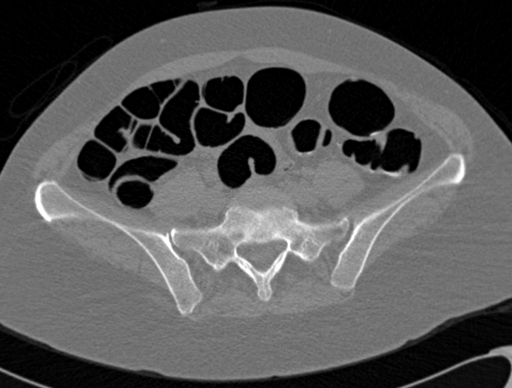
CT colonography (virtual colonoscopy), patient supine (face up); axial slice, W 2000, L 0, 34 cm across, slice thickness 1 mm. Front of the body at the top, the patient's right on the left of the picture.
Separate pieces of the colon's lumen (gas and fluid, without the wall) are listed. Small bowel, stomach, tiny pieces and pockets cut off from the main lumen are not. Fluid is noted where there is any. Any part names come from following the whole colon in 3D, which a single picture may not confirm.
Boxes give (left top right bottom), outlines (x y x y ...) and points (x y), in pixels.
Height: about 3 cm below the top of the iliac crests. Colon lumen: 4 pieces.
1. Transverse colon, near the midline: (246 68 304 126); 3.7 cm wide.
2. Sigmoid colon, on the patient's left: (292 120 319 151); 1.6 cm wide.
3. Transverse colon, on the patient's left: (329 80 393 135); 3.5 cm wide.
4. Junction of the sigmoid and descending colon, on the patient's left: outline (397 129 410 132 416 140 419 140 418 160 412 170 409 170 410 166 407 162 395 170 387 170 380 164 372 168 370 160 360 163 356 160 354 152 347 155 343 150 343 145 348 140 357 142 374 140 374 144 378 146 381 154 386 146 388 134); 2.1 cm wide; gas, with bright residue at its wall.